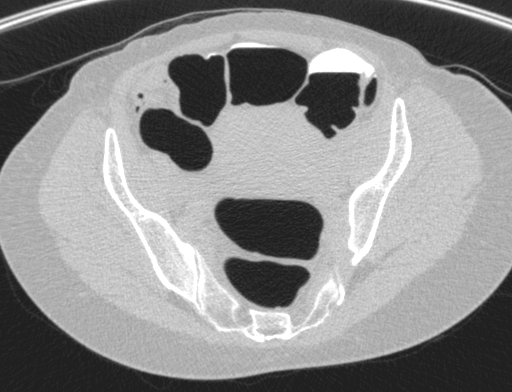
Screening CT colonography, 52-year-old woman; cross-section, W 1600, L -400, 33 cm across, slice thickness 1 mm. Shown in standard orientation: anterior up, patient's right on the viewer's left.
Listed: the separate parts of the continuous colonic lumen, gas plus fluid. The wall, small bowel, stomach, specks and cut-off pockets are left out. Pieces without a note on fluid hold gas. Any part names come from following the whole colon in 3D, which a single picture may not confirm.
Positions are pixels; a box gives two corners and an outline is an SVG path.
Patient prone (lying on the front): fluid settles along the front wall.
Height: about 7 cm below the top of the iliac crests. Colon lumen: 7 pieces.
Sigmoid colon, on the patient's right, at outline M161 109L170 111L204 133L211 150L205 165L197 169L181 167L167 152L151 147L144 141L141 133L143 115L147 111Z: 2.6 cm wide. Transverse colon, on the patient's right, at x1=169 y1=55 x2=225 y2=125: 2.8 cm wide. Sigmoid colon, near the midline, at x1=216 y1=199 x2=321 y2=258: 3.6 cm wide. Rectum near the sigmoid colon, near the midline, at x1=226 y1=259 x2=308 y2=306: 2.7 cm wide. Transverse colon, near the midline, at x1=228 y1=43 x2=305 y2=104: 3.8 cm wide, fluid fills about 5%, tagged bright, near 460 HU, up to 4 mm deep, fluid at x1=232 y1=43 x2=273 y2=49. Sigmoid colon, on the patient's left, at outline M335 48L357 54L361 60V71L356 79L357 104L350 106L353 117L342 127L331 123L329 127L334 133L328 137L307 117L309 107L297 103L296 98L310 82V65L314 58Z: 3.1 cm wide, about 30% fluid, tagged (800 HU), up to 18 mm deep, fluid at x1=310 y1=48 x2=361 y2=75. Junction of the sigmoid and descending colon, on the patient's left, at x1=365 y1=79 x2=375 y2=103: 0.6 cm wide.